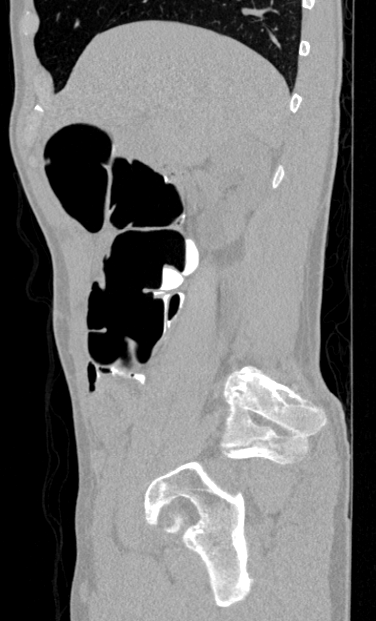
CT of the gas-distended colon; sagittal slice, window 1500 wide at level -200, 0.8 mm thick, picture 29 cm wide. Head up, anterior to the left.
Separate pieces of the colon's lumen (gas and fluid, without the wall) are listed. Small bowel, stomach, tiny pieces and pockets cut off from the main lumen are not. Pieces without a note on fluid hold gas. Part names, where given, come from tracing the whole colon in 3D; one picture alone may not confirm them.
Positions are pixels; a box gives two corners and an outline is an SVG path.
Patient supine (lying on the back): fluid settles along the posterior wall.
The plane lies 6 cm right of the midline. The open lumen of the colon shows in 4 places.
Right colic (hepatic) flexure at x1=44 y1=124 x2=114 y2=232: 4.1 cm wide. Ascending colon near the cecum at outline M130 230L178 232L184 240L193 242L198 263L174 288L141 289L145 294L160 292L153 294V299L166 297L162 318L170 322L162 327L145 362L137 357L136 341L125 335L127 359L118 356L111 363L102 364L89 351V333H105L107 328L88 327L89 297L95 282L101 290L106 288L104 258L107 260L111 255L116 236Z: 4.4 cm wide, about 10% fluid, contrast-tagged, about 820 HU, fluid at outline M184 240H191L193 242L197 251L198 263L191 272L183 277L182 282L178 286L171 289H160L159 287L161 284L162 267L179 273L183 270L185 251Z and x1=163 y1=320 x2=170 y2=325. Right colic (hepatic) flexure running into the ascending colon at x1=110 y1=159 x2=182 y2=228: 4.1 cm wide, gas-filled; some tagged residue lies along the wall. Upper cecum or lowest ascending colon at x1=169 y1=294 x2=178 y2=318: 0.7 cm wide, gas, with bright residue at its wall.